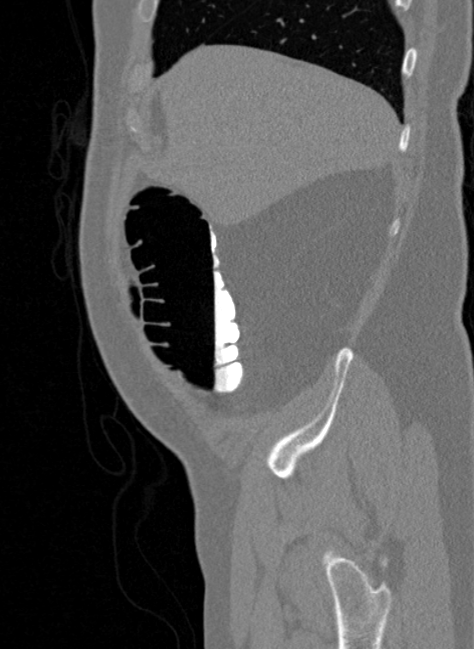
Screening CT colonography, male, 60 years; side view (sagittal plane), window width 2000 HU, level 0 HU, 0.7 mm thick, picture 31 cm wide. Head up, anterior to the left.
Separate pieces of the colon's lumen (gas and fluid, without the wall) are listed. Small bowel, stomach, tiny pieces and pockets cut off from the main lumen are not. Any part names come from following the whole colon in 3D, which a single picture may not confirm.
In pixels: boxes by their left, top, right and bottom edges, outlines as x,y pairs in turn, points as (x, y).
Patient supine (face up): fluid settles along the back wall.
The plane lies 11 cm right of the midline. One piece of colon lumen.
Loop of colon at outline (150,187,187,199,215,236,219,263,214,269,233,301,239,332,232,344,240,365,221,367,242,369,234,389,188,381,153,349,170,344,150,341,144,330,171,326,168,320,144,320,145,301,165,300,144,297,144,287,159,283,143,283,140,275,156,265,137,269,131,250,143,239,130,245,126,236,127,214,140,208,130,203): 4.3 cm wide, about 20% fluid, tagged (1330 HU), fluid at (l=209, t=228, r=242, b=389).